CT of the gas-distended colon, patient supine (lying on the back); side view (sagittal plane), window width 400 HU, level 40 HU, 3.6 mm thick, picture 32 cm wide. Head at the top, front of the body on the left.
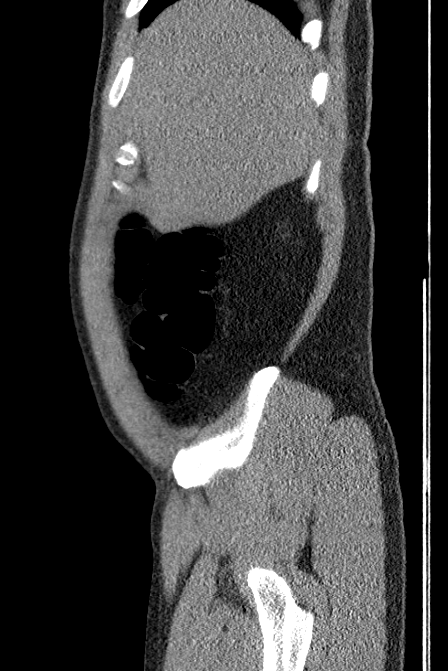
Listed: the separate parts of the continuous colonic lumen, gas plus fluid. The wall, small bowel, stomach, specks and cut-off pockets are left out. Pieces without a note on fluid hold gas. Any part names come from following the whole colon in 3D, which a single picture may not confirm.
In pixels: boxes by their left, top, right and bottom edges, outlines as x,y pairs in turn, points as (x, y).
The plane lies 12 cm right of the midline. The open lumen of the colon shows in 3 places.
| Part | Place | Width |
| --- | --- | --- |
| transverse colon | (l=118, t=231, r=153, b=290) | 2.3 cm |
| ascending colon | (l=133, t=232, r=220, b=381) | 3.2 cm |
| ascending colon near the cecum | (l=149, t=384, r=174, b=396) | 0.9 cm |